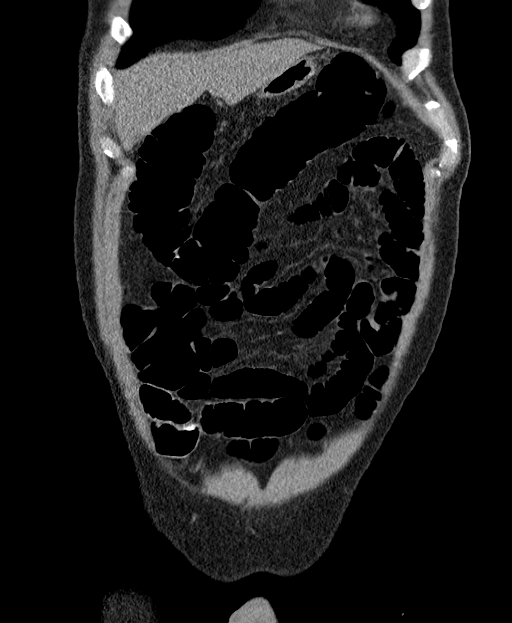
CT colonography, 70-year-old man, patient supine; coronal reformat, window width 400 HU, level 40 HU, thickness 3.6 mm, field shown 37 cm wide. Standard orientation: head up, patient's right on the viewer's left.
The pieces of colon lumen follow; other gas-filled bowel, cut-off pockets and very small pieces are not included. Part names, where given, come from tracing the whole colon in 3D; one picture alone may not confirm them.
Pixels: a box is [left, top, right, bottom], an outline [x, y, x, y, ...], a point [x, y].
8 separate pieces of colon lumen.
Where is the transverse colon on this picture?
Transverse colon running into the hepatic flexure, on the patient's right, outline [174, 115, 190, 116, 212, 137, 205, 149, 197, 153, 203, 162, 199, 164, 199, 173, 190, 175, 193, 183, 189, 201, 174, 211, 175, 215, 187, 211, 185, 225, 176, 232, 188, 230, 187, 236, 167, 253, 172, 256, 166, 264, 136, 225, 140, 213, 130, 207, 130, 194, 132, 185, 139, 181, 139, 161, 149, 163, 140, 153, 147, 137, 159, 144, 160, 137, 154, 131], 3.8 cm wide, filled with gas; near the midline, outline [226, 185, 241, 191, 257, 208, 249, 242, 241, 243, 246, 257, 242, 261, 229, 258, 238, 268, 232, 278, 213, 283, 207, 275, 206, 283, 196, 283, 172, 266, 176, 260, 182, 260, 181, 249, 188, 241, 194, 242, 199, 250, 204, 247, 194, 235, 196, 227, 213, 203, 221, 203, 217, 194], 3.4 cm wide, filled with gas; on the patient's left, outline [343, 54, 363, 61, 382, 89, 380, 99, 372, 88, 365, 87, 361, 93, 374, 104, 372, 120, 337, 144, 323, 139, 324, 147, 318, 150, 310, 143, 310, 158, 264, 198, 233, 181, 232, 167, 255, 133, 303, 96, 315, 92, 314, 97, 319, 99, 325, 93, 317, 87, 319, 76, 326, 67, 334, 67, 335, 58], 4.0 cm wide, no fluid.
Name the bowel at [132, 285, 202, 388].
Cecum, 2.6 cm wide, no fluid.
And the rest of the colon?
Cecum, on the patient's right, [123, 307, 134, 322], 0.6 cm wide, gas-filled, no fluid.
Cecum, on the patient's right, outline [146, 312, 157, 314, 159, 316, 159, 319, 150, 328, 142, 340, 137, 342, 131, 348, 128, 343, 124, 328], 1.5 cm wide, filled with gas.
Hepatic flexure, on the patient's right, [187, 106, 213, 124], 0.8 cm wide, filled with gas.
Sigmoid colon, on the patient's left, [359, 395, 373, 413], 1.0 cm wide, gas only.